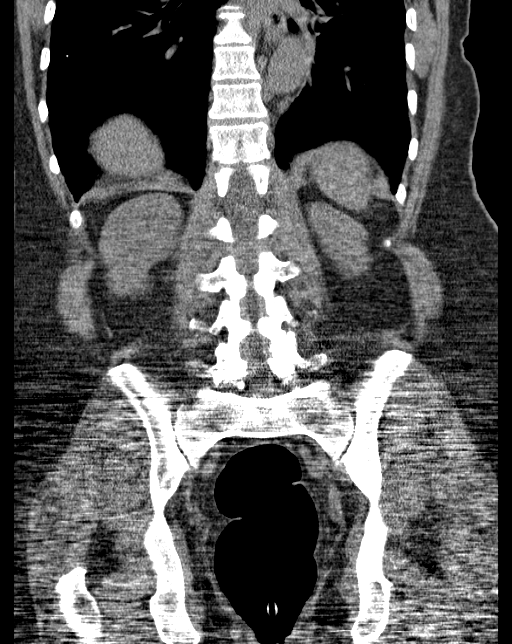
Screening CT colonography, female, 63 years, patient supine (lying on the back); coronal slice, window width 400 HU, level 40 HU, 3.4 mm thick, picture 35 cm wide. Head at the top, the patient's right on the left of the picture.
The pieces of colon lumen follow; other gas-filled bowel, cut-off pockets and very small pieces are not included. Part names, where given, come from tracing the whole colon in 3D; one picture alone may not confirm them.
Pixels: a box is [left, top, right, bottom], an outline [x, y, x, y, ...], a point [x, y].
One piece of colon lumen.
Colon, near the midline, at [215, 446, 316, 642]: 6.4 cm wide, gas-filled; some tagged residue lies along the wall.